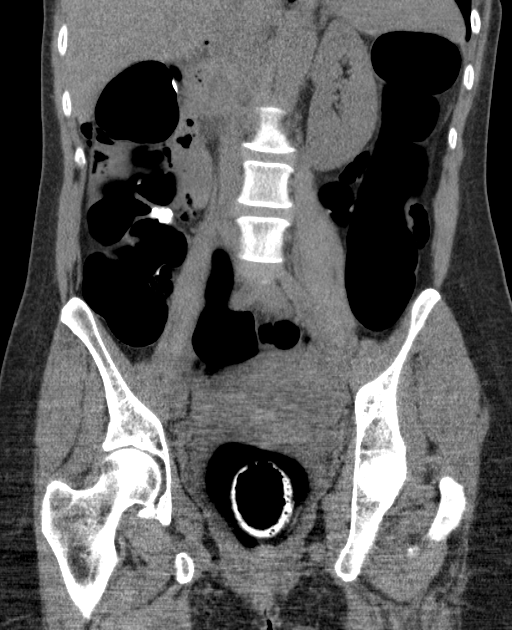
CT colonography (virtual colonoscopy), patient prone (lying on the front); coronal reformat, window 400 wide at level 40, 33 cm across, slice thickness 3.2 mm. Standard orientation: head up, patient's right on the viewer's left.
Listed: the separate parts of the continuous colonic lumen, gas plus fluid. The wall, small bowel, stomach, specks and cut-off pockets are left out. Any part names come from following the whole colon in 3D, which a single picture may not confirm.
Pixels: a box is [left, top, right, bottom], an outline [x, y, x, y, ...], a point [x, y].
The open lumen of the colon shows in 13 places.
1. Cecum-ascending junction, on the patient's right: [84, 255, 97, 305]; 0.7 cm wide; gas only.
2. Cecum near the ascending colon, on the patient's right: outline [118, 192, 124, 193, 129, 198, 145, 205, 147, 211, 131, 214, 127, 226, 120, 236, 113, 241, 106, 242, 93, 231, 90, 219, 91, 210, 102, 200]; 2.4 cm wide; filled with gas.
3. Right colic (hepatic) flexure, on the patient's right: [97, 62, 177, 141]; 4.5 cm wide; gas-filled, no fluid.
4. Cecum-ascending junction, on the patient's right: [99, 266, 165, 344]; 3.5 cm wide; gas only.
5. Cecum-ascending junction, on the patient's right: outline [141, 222, 151, 225, 156, 232, 180, 235, 184, 242, 184, 248, 183, 254, 177, 263, 171, 262, 164, 255, 161, 248, 157, 251, 152, 246, 152, 243, 148, 242, 148, 240, 152, 239, 152, 233, 146, 233, 140, 229, 134, 231, 135, 225]; 1.4 cm wide; gas only.
6. Cecum, on the patient's right: [137, 179, 170, 202]; 1.3 cm wide; gas-filled, no fluid.
7. Ascending colon, on the patient's right: [154, 210, 169, 221]; 0.6 cm wide; fluid-filled, almost no gas, contrast-tagged, about 1640 HU.
8. Sigmoid colon, near the midline: outline [220, 261, 225, 264, 228, 276, 227, 287, 219, 301, 221, 310, 230, 315, 248, 314, 252, 320, 254, 348, 251, 353, 239, 359, 206, 359, 198, 353, 194, 344, 203, 316, 215, 303, 215, 299, 208, 293]; 3.0 cm wide; filled with gas.
9. Rectum, near the midline: [208, 442, 306, 546]; 5.4 cm wide; part gas, part fluid.
10. Sigmoid colon, near the midline: [275, 324, 296, 345]; 1.1 cm wide; gas only.
11. Sigmoid colon, on the patient's left: outline [331, 187, 339, 187, 343, 189, 347, 194, 347, 206, 343, 210, 344, 214, 341, 217, 337, 216, 336, 214, 339, 212, 338, 210, 332, 208, 324, 197, 326, 190]; 1.3 cm wide; no fluid.
12. Descending colon near the splenic flexure, on the patient's left: outline [392, 90, 428, 98, 434, 103, 435, 112, 428, 130, 418, 137, 403, 138, 407, 146, 392, 159, 403, 184, 397, 213, 415, 252, 410, 269, 413, 283, 394, 318, 374, 328, 354, 312, 347, 268, 352, 229, 381, 150, 386, 96]; 4.2 cm wide; filled with gas.
13. Splenic flexure, on the patient's left: [373, 34, 458, 91]; 3.5 cm wide; filled with gas.